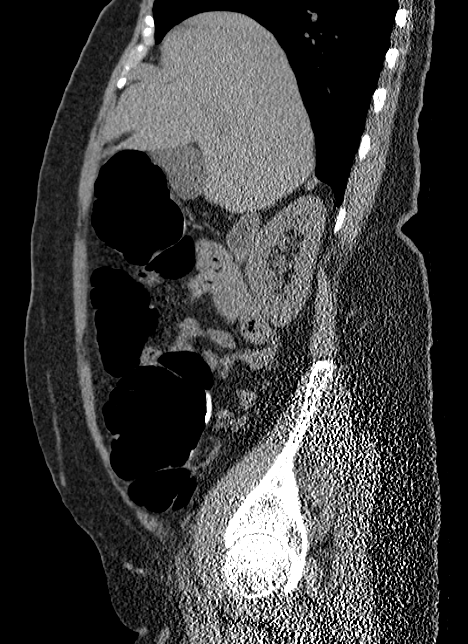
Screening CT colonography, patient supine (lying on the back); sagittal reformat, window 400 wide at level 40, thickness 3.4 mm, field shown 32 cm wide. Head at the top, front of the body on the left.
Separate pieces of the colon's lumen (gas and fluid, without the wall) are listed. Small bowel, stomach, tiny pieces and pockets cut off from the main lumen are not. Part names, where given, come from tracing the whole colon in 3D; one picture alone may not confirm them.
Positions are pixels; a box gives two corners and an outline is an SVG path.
The plane lies 7 cm right of the midline. 7 separate pieces of colon lumen.
Loop of colon at x1=92 y1=268 x2=153 y2=375: 3.2 cm wide, gas only. Loop of colon at x1=93 y1=151 x2=181 y2=261: 4.7 cm wide, no fluid. Loop of colon at x1=104 y1=368 x2=210 y2=477: 5.4 cm wide, a little fluid, tagged bright, near 360 HU, up to 5 mm deep, fluid at x1=203 y1=393 x2=210 y2=421. Loop of colon at outline M176 471H182L186 474V478L165 508H158L157 510L152 508L145 502L135 499L130 492L132 486L137 481L157 473Z: 2.2 cm wide, gas-filled, no fluid. Loop of colon at outline M183 239L189 240L191 248V265L185 272L177 275H170L166 274L161 269H158L157 266L152 268L147 267L161 254L178 245Z: 1.8 cm wide, no fluid. Loop of colon at outline M169 354H189L197 357L208 369L210 375L209 384L205 387L202 384L190 380L171 367H168L161 361V358Z: 1.5 cm wide, gas-filled, no fluid. Loop of colon at x1=176 y1=482 x2=192 y2=505: 0.6 cm wide, filled with gas.